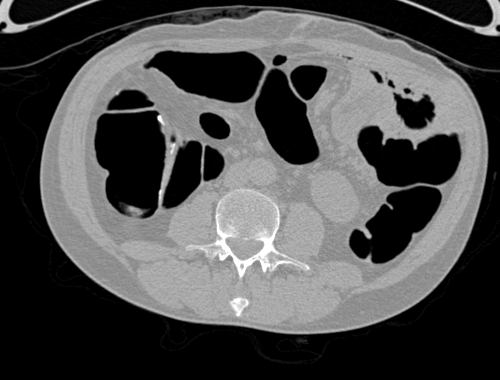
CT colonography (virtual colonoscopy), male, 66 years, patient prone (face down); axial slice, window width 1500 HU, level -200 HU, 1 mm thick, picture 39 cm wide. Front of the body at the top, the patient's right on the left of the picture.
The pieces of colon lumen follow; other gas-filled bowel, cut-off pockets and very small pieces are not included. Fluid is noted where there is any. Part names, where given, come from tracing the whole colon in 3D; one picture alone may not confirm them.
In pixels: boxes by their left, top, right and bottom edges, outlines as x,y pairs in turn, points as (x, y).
The slice lies about 3 cm above the top of the iliac crests. Colon lumen: 7 pieces.
1. Loop of colon, on the patient's right: (l=95, t=111, r=164, b=216); 5.1 cm wide.
2. Loop of colon, on the patient's right: (l=108, t=91, r=152, b=109); 1.4 cm wide.
3. Loop of colon, near the midline: (l=146, t=51, r=263, b=101); 3.9 cm wide.
4. Loop of colon, on the patient's right: outline (190,141,198,142,201,146,199,182,182,201,174,206,166,207,163,205,164,197,176,157,179,149,183,149); 2.2 cm wide.
5. Loop of colon, on the patient's right: (l=204, t=146, r=223, b=180); 1.4 cm wide.
6. Loop of colon, on the patient's left: outline (275,69,284,74,294,96,305,105,305,116,318,151,311,161,292,163,281,156,270,143,257,116,256,101,268,74); 3.5 cm wide.
7. Loop of colon, on the patient's left: outline (419,186,438,190,440,200,424,226,411,233,406,246,382,262,374,262,370,251,365,257,356,254,350,245,352,233,357,230,370,240,372,234,366,226,367,222,383,205,390,210,394,208,387,197); 3.1 cm wide.
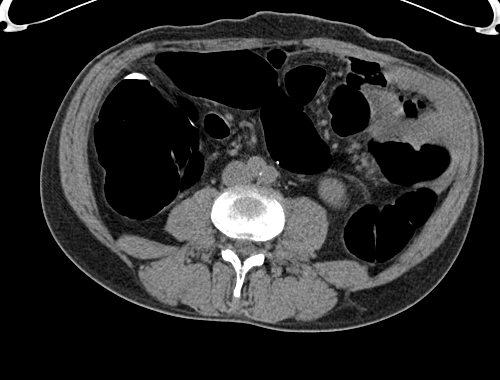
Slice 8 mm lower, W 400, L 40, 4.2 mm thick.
The open lumen of the colon shows in 6 places.
1. Loop of colon, on the patient's right: outline (131,74,143,76,163,105,181,113,196,135,195,147,187,141,188,151,181,162,168,143,169,158,178,176,175,194,157,211,142,217,122,213,108,200,107,169,100,160,95,139,99,123,121,125,130,118,100,115,111,93); 5.3 cm wide; a little fluid, tagged bright, near 1190 HU, up to 5 mm deep, fluid at (l=125, t=74, r=144, b=80).
2. Loop of colon, near the midline: (l=158, t=51, r=274, b=107); 4.3 cm wide.
3. Loop of colon, on the patient's right: outline (196,155,199,157,201,163,200,172,195,178,188,182,186,181,187,173,192,159); 0.9 cm wide.
4. Loop of colon, on the patient's left: (l=262, t=96, r=328, b=171); 3.8 cm wide.
5. Loop of colon, on the patient's left: (l=345, t=209, r=374, b=259); 2.0 cm wide.
6. Loop of colon, on the patient's left: outline (420,191,430,192,433,195,426,217,416,225,405,215,406,222,413,229,411,234,396,252,384,259,378,259,379,224,385,209,395,206,407,195); 2.4 cm wide.
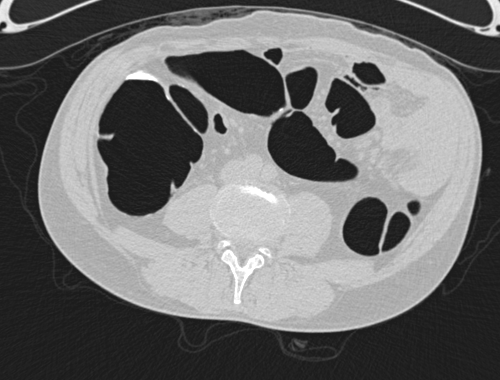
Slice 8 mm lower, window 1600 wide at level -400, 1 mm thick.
7 separate pieces of colon lumen.
1. Loop of colon, on the patient's right: (l=98, t=73, r=202, b=214); 6.2 cm wide; under 5% fluid, tagged (1040 HU), up to 7 mm deep, fluid at (l=126, t=73, r=155, b=81).
2. Loop of colon, near the midline: outline (241,50,265,61,281,77,284,104,268,115,232,107,190,75,172,71,166,62,169,57); 4.4 cm wide.
3. Loop of colon, on the patient's right: outline (173,85,187,90,204,108,207,117,207,124,203,132,201,132,192,123,173,99,170,93,170,86); 1.5 cm wide.
4. Loop of colon, on the patient's left: outline (294,112,308,117,311,125,333,150,335,162,343,159,356,168,353,177,315,180,291,174,278,165,268,148,269,133,278,119,287,118); 4.0 cm wide.
5. Loop of colon, on the patient's left: (l=343, t=198, r=386, b=254); 3.0 cm wide.
6. Loop of colon, on the patient's left: outline (398,212,406,216,409,225,401,239,395,245,386,250,383,250,382,248,388,231,388,226,392,217); 1.5 cm wide.
7. Loop of colon, on the patient's left: (l=408, t=202, r=418, b=213); 0.7 cm wide.